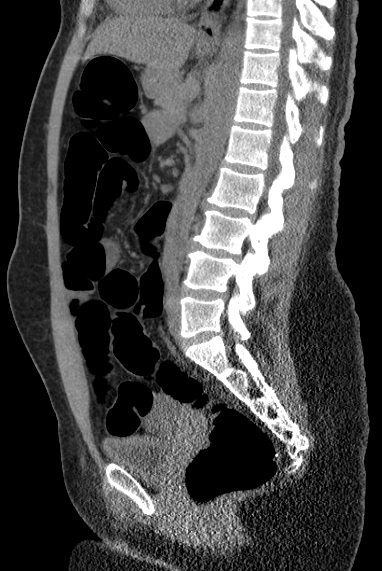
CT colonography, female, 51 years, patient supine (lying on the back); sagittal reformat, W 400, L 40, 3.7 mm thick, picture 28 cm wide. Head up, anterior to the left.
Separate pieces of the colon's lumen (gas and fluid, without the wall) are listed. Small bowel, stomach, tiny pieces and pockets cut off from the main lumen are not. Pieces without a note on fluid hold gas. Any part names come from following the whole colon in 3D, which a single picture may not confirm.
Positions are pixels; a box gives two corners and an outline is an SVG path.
The plane lies 1 cm left of the midline. Colon lumen: 6 pieces.
| Part | Place | Width |
| --- | --- | --- |
| transverse colon | outline M76 93L93 99L98 106L109 109L112 113L109 116H103L102 118H100L99 116L80 114L76 109L74 102V96Z | 1.4 cm |
| sigmoid colon | x1=78 y1=304 x2=108 y2=362 | 2.1 cm |
| transverse colon | outline M102 57L119 61L129 72L136 89V98L131 107L122 108L113 98L99 95L84 82L83 76L88 66L93 60Z | 2.8 cm |
| sigmoid colon | x1=114 y1=318 x2=157 y2=373 | 2.5 cm |
| sigmoid colon | outline M165 365L174 367L177 375L181 374L184 376L185 382L188 380L193 381L199 390L194 397L185 400L178 397L174 391L169 392L165 389V384L162 383L160 379L163 372V367Z | 1.3 cm |
| rectum near the sigmoid colon | outline M225 412L241 416L267 438L273 450L268 460L274 470L255 486L216 490L215 494L199 497L190 488L188 473L193 462L216 444L211 440L218 428L215 421Z | 4.3 cm |